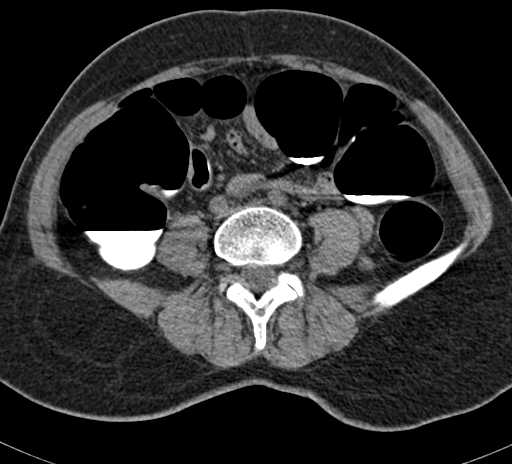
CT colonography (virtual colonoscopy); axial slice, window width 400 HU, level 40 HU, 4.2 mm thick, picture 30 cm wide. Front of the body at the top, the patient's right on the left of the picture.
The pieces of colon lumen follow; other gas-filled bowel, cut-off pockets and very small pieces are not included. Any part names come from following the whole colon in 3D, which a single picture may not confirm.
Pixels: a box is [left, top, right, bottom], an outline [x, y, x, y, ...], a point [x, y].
The fluid lies against the posterior wall of the bowel, so the patient is supine.
The slice lies at the iliac crests. 5 separate pieces of colon lumen.
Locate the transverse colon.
Near the midline, [256, 72, 340, 163], 4.3 cm wide, under 5% fluid, tagged (1520 HU), up to 5 mm deep, fluid at [291, 155, 321, 163]; on the patient's left, [335, 113, 432, 203], 4.1 cm wide, fluid fills about 10%, tagged (810 HU), up to 7 mm deep, fluid at [343, 192, 411, 203]; on the patient's left, outline [360, 85, 371, 86, 384, 91, 392, 97, 393, 102, 388, 110, 373, 121, 363, 122, 343, 138, 342, 127, 345, 107, 351, 90], 2.1 cm wide, filled with gas.
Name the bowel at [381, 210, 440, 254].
Sigmoid-descending junction, 2.5 cm wide, gas only.
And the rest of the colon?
Cecum near the ascending colon, on the patient's right, outline [147, 100, 158, 105, 182, 134, 187, 147, 186, 166, 173, 192, 160, 182, 143, 180, 137, 184, 140, 194, 163, 207, 164, 217, 148, 261, 135, 268, 121, 268, 106, 260, 101, 245, 90, 238, 71, 213, 77, 210, 86, 214, 89, 203, 65, 203, 62, 183, 75, 151, 90, 144, 93, 131, 119, 112], 4.4 cm wide, 15% of it is fluid, tagged bright, near 850 HU, up to 25 mm deep, fluid at [86, 227, 161, 268].